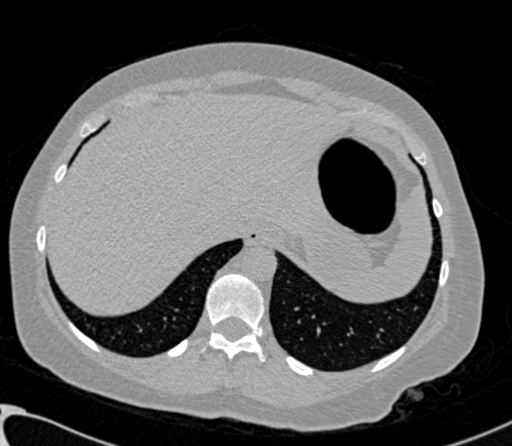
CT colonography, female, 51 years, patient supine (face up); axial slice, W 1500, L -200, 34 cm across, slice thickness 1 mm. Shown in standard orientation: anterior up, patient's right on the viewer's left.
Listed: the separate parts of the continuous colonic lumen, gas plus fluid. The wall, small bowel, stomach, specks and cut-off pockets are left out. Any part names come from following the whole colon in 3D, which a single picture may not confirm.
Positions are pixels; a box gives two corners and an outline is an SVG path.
The slice lies about 17 cm above the top of the iliac crests. The open lumen of the colon shows in one place.
1. Colonic loop, on the patient's left: x1=319 y1=139 x2=394 y2=233; 4.8 cm wide; gas-filled, no fluid.